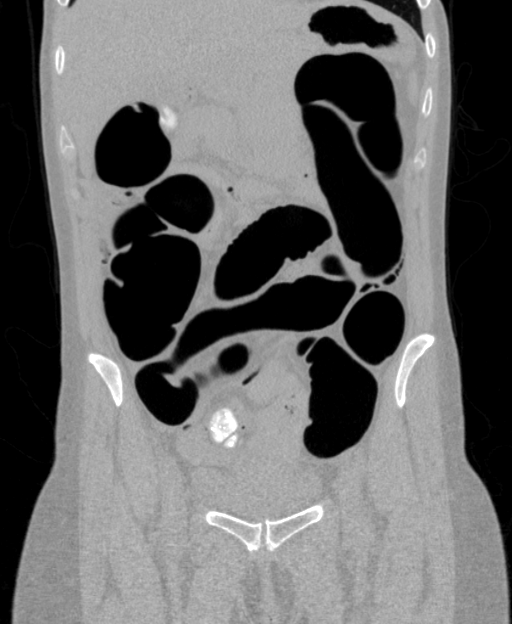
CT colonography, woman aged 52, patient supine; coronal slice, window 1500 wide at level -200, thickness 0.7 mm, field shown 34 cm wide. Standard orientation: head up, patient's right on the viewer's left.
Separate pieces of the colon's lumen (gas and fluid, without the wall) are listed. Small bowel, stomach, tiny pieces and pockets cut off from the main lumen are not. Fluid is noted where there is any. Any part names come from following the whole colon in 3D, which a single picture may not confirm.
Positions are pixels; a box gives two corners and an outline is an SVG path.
Colon lumen: 12 pieces.
1. Hepatic flexure, on the patient's right: x1=96 y1=103 x2=170 y2=186; 4.6 cm wide.
2. Cecum near the ascending colon, on the patient's right: outline M177 175L194 176L202 182L211 197L210 216L199 230L190 231L157 213L166 228L149 235L177 236L194 243L199 254L198 278L181 318L170 325L174 330L171 340L159 352L136 360L121 348L106 313L105 281L120 288L124 285L113 273L112 262L117 255L128 252L133 243L116 246L114 230L124 214L147 202L145 196L152 187Z; 4.9 cm wide.
3. Sigmoid colon, on the patient's right: outline M155 362H166L172 367L170 372L160 373L170 386L181 388L187 380L194 384L196 392L194 404L185 419L178 424H168L158 419L138 392L136 386L138 373Z; 2.4 cm wide.
4. Sigmoid colon, across the midline: outline M306 276L347 281L354 286L332 323L309 330L252 327L223 335L181 361L175 359L180 339L197 315L253 302L274 285L293 283Z; 3.4 cm wide.
5. Transverse colon, near the midline: x1=208 y1=407 x2=240 y2=445; 1.8 cm wide; filled with fluid, tagged (500 HU).
6. Sigmoid colon, near the midline: outline M288 206L320 214L330 235L303 257L286 256L256 290L232 298L217 295L216 272L229 246L268 210Z; 3.4 cm wide.
7. Sigmoid colon, near the midline: x1=219 y1=344 x2=246 y2=371; 1.5 cm wide.
8. Stretch from the descending colon to the transverse colon, on the patient's left: outline M347 54L373 58L390 80L393 116L401 142L394 171H382L367 156L359 139L365 121L351 118L325 98L307 104L329 109L341 120L361 160L391 199L400 226V251L397 261L376 275L367 274L363 265L345 251L337 221L321 188L315 147L295 89L297 75L306 62L317 56Z; 4.0 cm wide.
9. Sigmoid colon, on the patient's left: x1=298 y1=339 x2=312 y2=353; 0.6 cm wide.
10. Sigmoid colon, on the patient's left: x1=305 y1=337 x2=376 y2=456; 4.2 cm wide.
11. Sigmoid colon, on the patient's left: x1=324 y1=257 x2=342 y2=274; 0.9 cm wide.
12. Junction of the sigmoid and descending colon, on the patient's left: x1=344 y1=292 x2=403 y2=363; 3.7 cm wide.